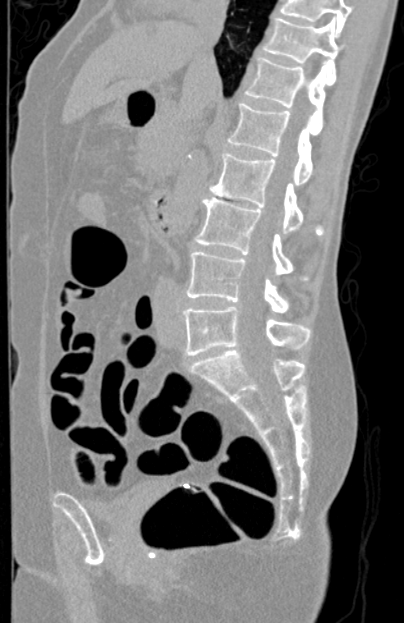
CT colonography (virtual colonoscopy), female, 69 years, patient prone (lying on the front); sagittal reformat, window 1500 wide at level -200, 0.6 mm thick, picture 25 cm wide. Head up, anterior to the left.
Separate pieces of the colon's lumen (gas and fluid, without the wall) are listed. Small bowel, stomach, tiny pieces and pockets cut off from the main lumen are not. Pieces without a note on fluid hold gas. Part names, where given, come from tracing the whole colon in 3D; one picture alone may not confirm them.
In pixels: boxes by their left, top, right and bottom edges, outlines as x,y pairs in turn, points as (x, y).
The plane lies in the midline. 7 separate pieces of colon lumen.
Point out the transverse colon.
(l=61, t=226, r=126, b=286), 3.4 cm wide, a trace of fluid.
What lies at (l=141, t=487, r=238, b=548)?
Rectum, 3.4 cm wide.
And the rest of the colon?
Sigmoid colon, (l=138, t=443, r=188, b=474), 1.6 cm wide.
Sigmoid colon, outline (171,374,183,377,190,386,184,405,171,406,172,410,179,414,178,424,169,433,148,434,141,428,139,418,151,400,159,396,167,377), 2.1 cm wide.
Sigmoid colon, (l=182, t=412, r=221, b=461), 2.4 cm wide.
Rectosigmoid region, outline (214,482,234,487,268,501,273,509,273,518,266,534,260,538,253,538,237,525,228,516,220,499,213,492,211,484), 2.2 cm wide.
Rectosigmoid region, outline (242,436,255,441,265,454,275,484,273,495,220,474,221,464,230,460,230,455,227,453,230,444), 2.4 cm wide.